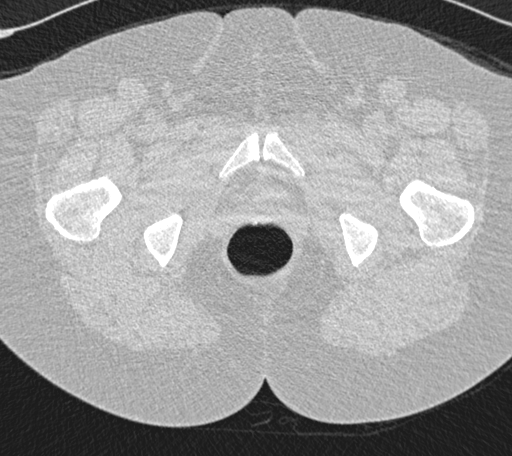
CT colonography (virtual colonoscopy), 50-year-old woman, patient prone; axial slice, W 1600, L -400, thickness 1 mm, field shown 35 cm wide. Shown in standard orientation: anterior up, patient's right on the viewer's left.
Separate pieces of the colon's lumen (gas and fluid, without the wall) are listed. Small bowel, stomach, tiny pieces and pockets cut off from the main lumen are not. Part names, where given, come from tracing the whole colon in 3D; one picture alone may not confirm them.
Pixels: a box is [left, top, right, bottom], an outline [x, y, x, y, ...], a point [x, y].
The slice lies about 17 cm below the iliac crests. Colon lumen: one piece.
Rectum, near the midline, at [228, 225, 291, 274]: 3.1 cm wide, filled with gas.